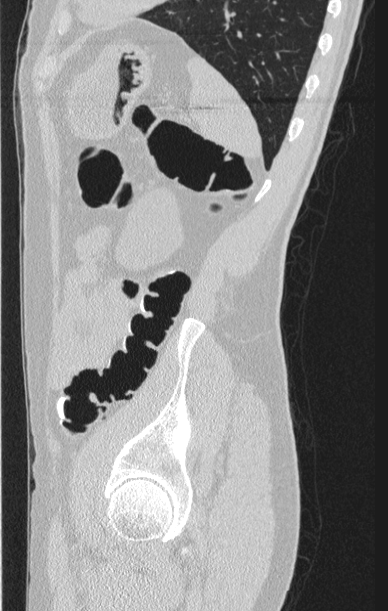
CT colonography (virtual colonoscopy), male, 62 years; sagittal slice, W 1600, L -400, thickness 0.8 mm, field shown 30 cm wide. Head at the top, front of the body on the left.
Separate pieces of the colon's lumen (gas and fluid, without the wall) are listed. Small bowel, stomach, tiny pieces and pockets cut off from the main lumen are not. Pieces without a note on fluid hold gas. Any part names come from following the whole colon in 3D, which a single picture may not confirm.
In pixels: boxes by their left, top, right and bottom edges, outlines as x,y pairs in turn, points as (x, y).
Position: prone, as the fluid layers on the front side.
The plane lies 8 cm left of the midline. Colon lumen: 5 pieces.
Colon at outline (176,272,189,278,189,287,161,341,143,341,156,352,154,362,142,367,143,380,123,393,127,398,110,393,110,401,100,401,89,391,95,418,83,431,66,427,63,423,72,420,58,410,60,398,71,399,65,389,86,369,102,377,114,354,128,352,133,317,154,315,144,299,159,294,149,286): 2.6 cm wide, under 5% fluid, tagged bright, near 1150 HU, up to 7 mm deep, fluid at (l=58, t=398, r=66, b=418). Colon at (l=78, t=150, r=122, b=207): 3.1 cm wide. Colon at (l=118, t=184, r=131, b=207): 0.8 cm wide. Colon at outline (141,105,145,105,154,118,147,127,145,132,142,130,141,127,137,126,133,122,133,114,136,108,139,108,139,106): 1.4 cm wide. Colon at outline (162,121,186,127,204,140,221,146,221,153,226,151,224,162,233,159,231,152,242,158,251,182,236,189,211,190,216,176,213,171,204,188,197,190,180,182,177,175,169,177,159,168,148,145,150,135): 3.7 cm wide.